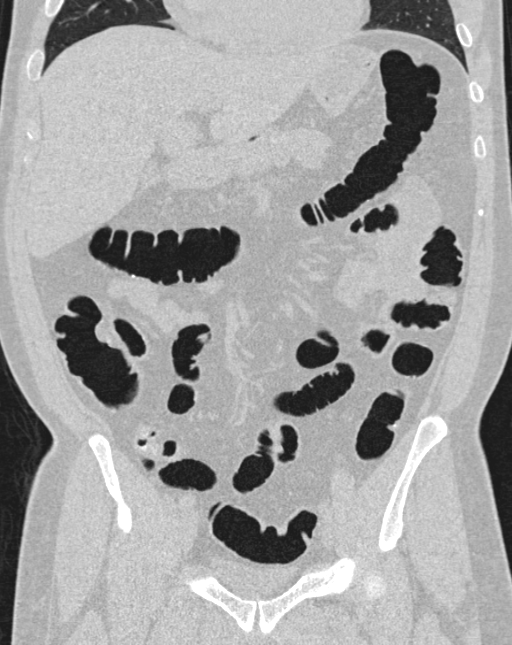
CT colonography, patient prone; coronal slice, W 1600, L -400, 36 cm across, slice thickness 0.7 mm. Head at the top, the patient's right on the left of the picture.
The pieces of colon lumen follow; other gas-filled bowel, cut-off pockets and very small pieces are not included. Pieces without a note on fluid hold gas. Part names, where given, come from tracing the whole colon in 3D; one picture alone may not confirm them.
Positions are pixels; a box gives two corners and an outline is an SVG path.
The open lumen of the colon shows in 7 places.
1. Cecum, on the patient's right: outline M79 297L90 299L100 313L93 328L98 342L118 350L129 368L127 374L136 375L134 390L129 392L126 403L113 405L99 399L82 376L71 372L67 354L58 346L57 340L66 337L64 331L56 330L58 318L79 316L69 308L70 302Z; 3.1 cm wide.
2. Transverse colon, on the patient's right: x1=90 y1=226 x2=239 y2=284; 3.1 cm wide.
3. Sigmoid colon, near the midline: outline M225 506L252 517L258 523L260 533L268 527L274 528L278 537L286 535L289 523L304 510L315 515L316 519L310 537L304 530L300 532L305 547L295 558L287 562H261L244 557L214 534L215 517Z; 2.5 cm wide.
4. Transverse colon, on the patient's left: x1=302 y1=205 x2=316 y2=224; 0.8 cm wide.
5. Splenic flexure running into the transverse colon, on the patient's left: outline M390 51L406 54L417 68L429 66L437 72V92L425 94L435 100V114L428 129L419 131V142L406 154L394 180L352 211L343 216L333 214L330 220L320 200L326 205L325 193L338 184L346 185L345 179L353 173L361 156L386 139L385 128L392 124L387 116V91L380 66L382 56Z; 3.0 cm wide.
6. Sigmoid-descending junction, on the patient's left: outline M383 393L401 399V411L398 418L385 427L393 433L387 449L376 457L363 458L356 449L358 433L368 418L375 400Z; 2.2 cm wide.
7. Descending colon, on the patient's left: x1=393 y1=344 x2=432 y2=374; 2.1 cm wide.